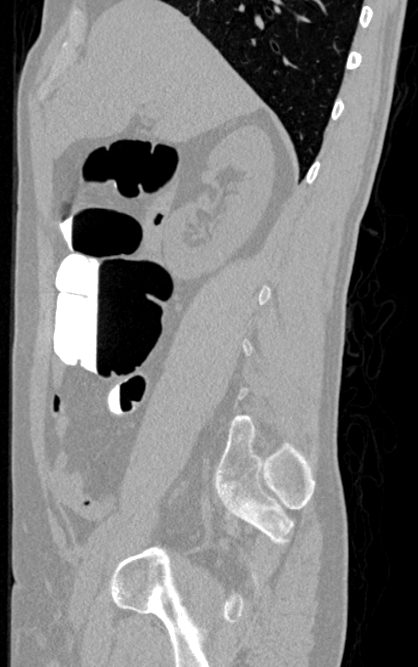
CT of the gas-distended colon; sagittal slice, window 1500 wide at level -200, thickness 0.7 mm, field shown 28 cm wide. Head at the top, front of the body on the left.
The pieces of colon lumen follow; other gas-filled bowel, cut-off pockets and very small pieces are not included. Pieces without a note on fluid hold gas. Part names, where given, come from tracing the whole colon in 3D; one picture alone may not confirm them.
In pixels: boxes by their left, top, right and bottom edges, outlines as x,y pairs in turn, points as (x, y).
Position: prone (lying on the front), as the fluid layers on the front side.
The plane lies 5 cm right of the midline. The open lumen of the colon shows in 3 places.
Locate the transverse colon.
(l=59, t=209, r=141, b=257), 3.1 cm wide, fluid fills about 10%, tagged bright, near 740 HU, fluid at (l=59, t=210, r=75, b=250); (l=83, t=140, r=177, b=197), 2.9 cm wide.
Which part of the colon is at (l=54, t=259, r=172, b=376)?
Cecum, 6.4 cm wide, 40% of it is fluid, contrast-tagged, about 930 HU, up to 32 mm deep, fluid at (l=54, t=261, r=102, b=372).